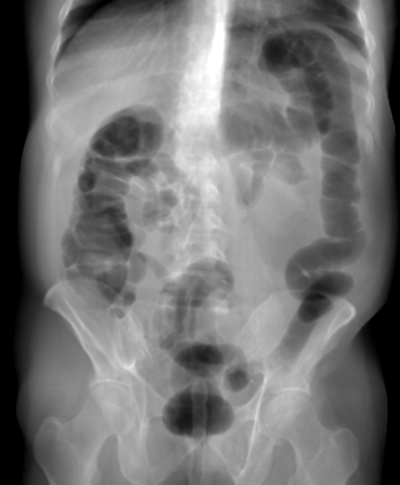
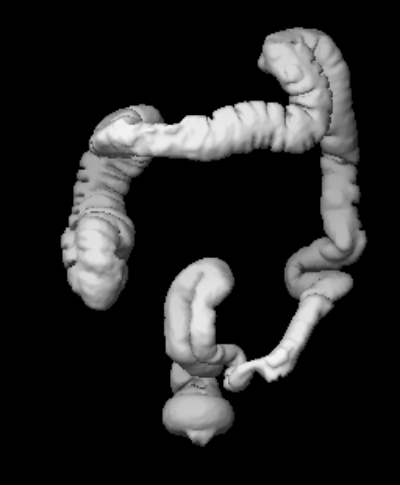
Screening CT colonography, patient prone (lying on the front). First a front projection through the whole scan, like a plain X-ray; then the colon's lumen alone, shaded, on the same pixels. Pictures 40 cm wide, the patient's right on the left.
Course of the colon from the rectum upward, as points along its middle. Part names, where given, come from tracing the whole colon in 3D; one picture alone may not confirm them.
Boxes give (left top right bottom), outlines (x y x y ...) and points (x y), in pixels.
Rectum: (202 436) -> (178 415) -> (193 409) -> (195 390).
Upper rectum or lowest sigmoid colon: (195 390) -> (196 358) -> (197 356).
Sigmoid colon: (197 356) -> (180 335) -> (186 298) -> (215 274) -> (207 298) -> (204 335) -> (218 354) -> (238 370) -> (235 382) -> (262 365) -> (292 345) -> (308 313) -> (308 311) -> (318 297).
Junction of the sigmoid and descending colon: (318 297) -> (330 284) -> (301 285) -> (294 270).
Descending colon: (294 270) -> (326 254) -> (350 238) -> (340 201) -> (334 173) -> (343 144) -> (334 114) -> (330 76) -> (327 66).
Left colic (splenic) flexure: (327 66) -> (298 46) -> (276 50).
Transverse colon: (276 50) -> (291 68) -> (312 100) -> (296 131) -> (262 126) -> (224 136) -> (188 143) -> (148 139) -> (114 138).
Right colic (hepatic) flexure: (114 138) -> (123 126) -> (140 136) -> (134 142).
Ascending colon: (134 142) -> (108 167) -> (102 206) -> (102 239) -> (99 241).
Upper cecum or lowest ascending colon: (99 241) -> (92 242).
Cecum: (92 242) -> (101 276) -> (100 282).
Length along the centre, lowest rectum to cecum: 177 cm. Gas 1,710 mL, fluid 70 mL. The largest share of the fluid, 50 mL, is in the cecum. The lumen is widest in the cecum (4.1 cm). Above the iliac crests, the splenic flexure rises 23 cm and the hepatic flexure 15 cm.